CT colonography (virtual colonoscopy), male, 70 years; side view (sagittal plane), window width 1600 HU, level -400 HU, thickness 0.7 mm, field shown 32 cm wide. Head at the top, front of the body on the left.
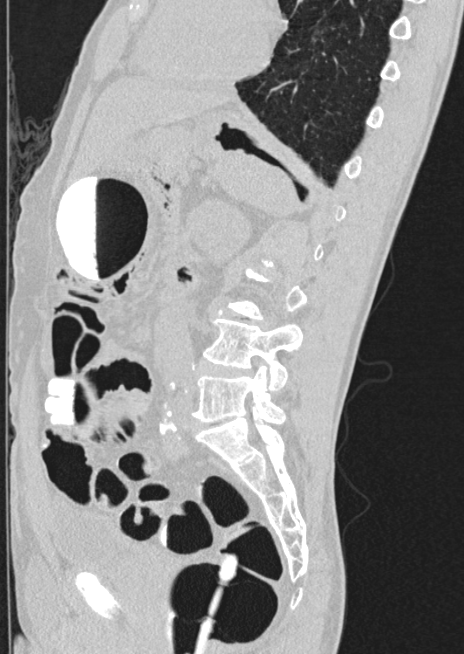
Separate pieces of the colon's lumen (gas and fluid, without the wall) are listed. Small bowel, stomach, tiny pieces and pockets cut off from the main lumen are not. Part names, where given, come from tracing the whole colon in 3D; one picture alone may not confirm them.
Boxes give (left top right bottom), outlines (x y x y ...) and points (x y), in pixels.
Patient prone: fluid settles along the anterior wall.
The plane lies 2 cm left of the midline. Colon lumen: 7 pieces.
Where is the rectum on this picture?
(169 564 218 653), 2.7 cm wide, under 5% fluid, contrast-tagged, about 300 HU, up to 6 mm deep, fluid at (169 611 177 627); (210 567 276 642), 3.7 cm wide, gas, with bright residue at its wall.
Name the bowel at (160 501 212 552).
Sigmoid colon, 2.6 cm wide, 10% of it is fluid, tagged bright, near 550 HU, up to 6 mm deep, fluid at (160 525 168 545).
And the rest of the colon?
Cecum, (45 380 88 421), 1.9 cm wide, fluid fills about 75%, tagged (790 HU), up to 22 mm deep, fluid at (45 380 76 421).
Transverse colon, (57 178 147 280), 6.0 cm wide, 45% of it is fluid, tagged (680 HU), up to 31 mm deep, fluid at (57 178 101 280).
Sigmoid colon, (204 476 247 525), 2.3 cm wide, gas-filled, no fluid.
Rectosigmoid region, outline (256 526 263 526 272 539 281 565 281 572 277 579 262 575 240 564 239 558 234 552 221 551), 2.6 cm wide, gas-filled, no fluid.